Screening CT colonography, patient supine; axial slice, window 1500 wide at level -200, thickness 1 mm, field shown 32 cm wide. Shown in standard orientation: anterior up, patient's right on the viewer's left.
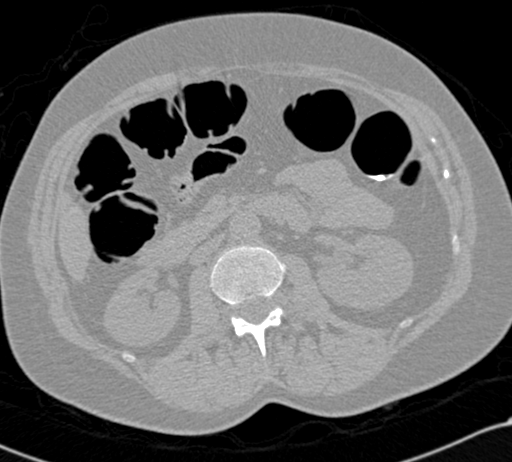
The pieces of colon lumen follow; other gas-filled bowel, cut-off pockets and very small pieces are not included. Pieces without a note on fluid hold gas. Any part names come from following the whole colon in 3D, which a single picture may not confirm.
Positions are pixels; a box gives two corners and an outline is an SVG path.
The slice lies about 7 cm above the top of the iliac crests. 8 separate pieces of colon lumen.
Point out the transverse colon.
On the patient's right, outline M158 99L165 101V111L172 119L173 108L175 109L185 128L182 142L174 148L172 156L169 155V150L164 148L163 156L160 158L150 155L147 147H141L129 139L120 126L123 118L129 122L131 109Z, 2.6 cm wide; on the patient's right, x1=184 y1=81 x2=246 y2=137, 2.7 cm wide; on the patient's left, x1=284 y1=90 x2=354 y2=150, 3.5 cm wide.
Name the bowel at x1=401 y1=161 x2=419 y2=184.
Descending colon, 0.8 cm wide.
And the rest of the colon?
Hepatic flexure, on the patient's right, outline M102 134L112 137L118 143L129 160L126 168L133 169L134 175L120 181L121 185L131 184L127 188H117L90 201L85 196L94 189L93 185L87 183L79 189L75 180L80 174L78 165L84 151L96 136Z, 2.9 cm wide.
Hepatic flexure running into the ascending colon, on the patient's right, outline M114 196L125 207L154 215L157 219L152 225V235L133 253H107L106 256L111 258L109 262L98 255L91 239L90 215L101 209L103 201Z, 3.1 cm wide.
Hepatic flexure, on the patient's right, x1=124 y1=193 x2=155 y2=209, 0.3 cm wide.
Descending colon near the splenic flexure, on the patient's left, x1=352 y1=112 x2=410 y2=180, 3.3 cm wide, about 5% fluid, tagged bright, near 990 HU, up to 5 mm deep, fluid at x1=369 y1=173 x2=390 y2=180.